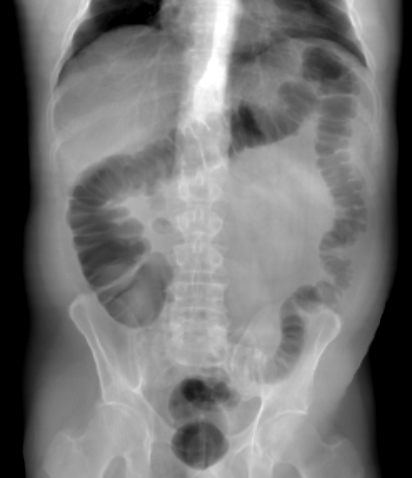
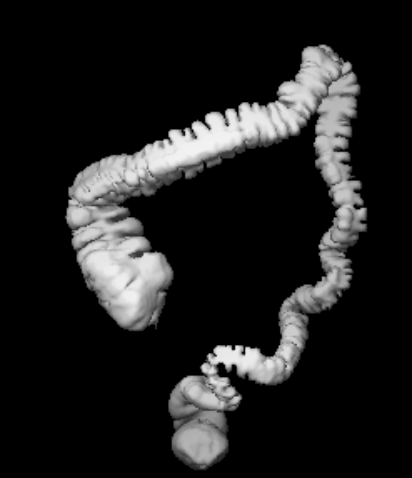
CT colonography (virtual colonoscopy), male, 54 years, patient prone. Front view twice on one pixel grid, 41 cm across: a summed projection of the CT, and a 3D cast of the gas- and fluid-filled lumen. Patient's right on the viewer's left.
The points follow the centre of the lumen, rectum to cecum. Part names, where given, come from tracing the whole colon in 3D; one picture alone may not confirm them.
Boxes give (left top right bottom), outlines (x y x y ...) and points (x y), in pixels.
Rectum: (200 460) -> (203 423) -> (182 405) -> (191 394).
Upper rectum or lowest sigmoid colon: (191 394) -> (215 391) -> (198 390).
Sigmoid colon: (198 390) -> (229 402) -> (212 375) -> (238 361) -> (269 377) -> (287 350) -> (294 338).
Sigmoid-descending junction: (294 338) -> (289 317) -> (310 300) -> (324 294).
Descending colon: (324 294) -> (338 267) -> (336 239) -> (348 214) -> (340 177) -> (329 140) -> (337 106) -> (338 86).
Splenic flexure: (338 86) -> (321 62) -> (310 87).
Transverse colon: (310 87) -> (289 119) -> (254 128) -> (218 140) -> (181 155) -> (148 172).
Right colic (hepatic) flexure: (148 172) -> (114 179) -> (90 202).
Ascending colon: (90 202) -> (102 239) -> (108 268) -> (117 282).
Cecum-ascending junction: (117 282) -> (134 314) -> (130 316).
Cecum: (130 316) -> (119 282).
Length along the centre, lowest rectum to cecum: 134 cm. It holds 1,200 mL of gas and 100 mL of fluid. The largest share of the fluid, 30 mL, is in the cecum. Widest in the ascending colon, 4.3 cm. Above the top of the iliac crests, the splenic flexure rises 23 cm and the hepatic flexure 11 cm.